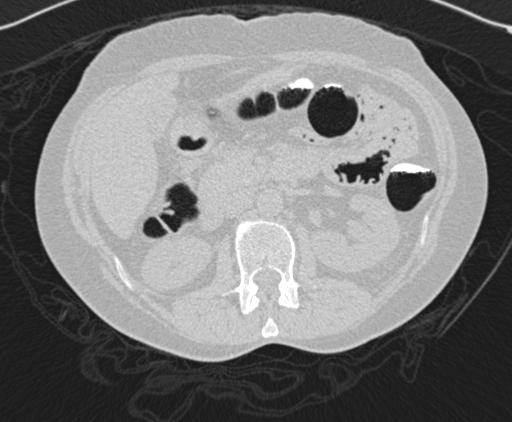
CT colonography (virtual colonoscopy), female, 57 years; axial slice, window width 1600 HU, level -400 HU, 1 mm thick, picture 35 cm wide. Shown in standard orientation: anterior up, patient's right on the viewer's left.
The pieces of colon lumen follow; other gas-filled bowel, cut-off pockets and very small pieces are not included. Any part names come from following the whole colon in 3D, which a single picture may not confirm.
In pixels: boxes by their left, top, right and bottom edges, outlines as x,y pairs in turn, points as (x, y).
Patient prone (face down): fluid settles along the front wall.
Level: about 8 cm above the top of the iliac crests. 6 separate pieces of colon lumen.
Hepatic flexure, on the patient's right, at (l=144, t=218, r=164, b=236): 1.1 cm wide, gas-filled, no fluid. Hepatic flexure, on the patient's right, at outline (176,185,182,185,194,196,195,202,192,206,196,212,190,217,182,217,179,226,174,231,161,216,163,214,170,216,175,214,175,210,169,207,172,205,172,200,169,198,168,194,170,193,170,189): 1.4 cm wide, filled with gas. Transverse colon, near the midline, at outline (261,94,269,94,272,97,273,107,271,110,265,114,256,114,251,117,242,116,240,114,240,109,243,108,242,104,249,100,251,101,252,105,256,107,258,98): 1.1 cm wide, filled with gas. Transverse colon, near the midline, at outline (302,78,307,79,312,84,311,87,306,89,305,97,296,105,290,107,282,106,279,100,281,97,281,93,289,92,290,88,288,85): 1.3 cm wide, 35% of it is fluid, tagged bright, near 960 HU, up to 9 mm deep, fluid at (l=288, t=78, r=312, b=90). Transverse colon, on the patient's left, at (l=308, t=84, r=356, b=136): 2.9 cm wide, about 5% fluid, tagged bright, near 380 HU, up to 4 mm deep, fluid at (l=323, t=84, r=339, b=89). Descending colon, on the patient's left, at (l=387, t=163, r=435, b=210): 2.5 cm wide, fluid fills about 20%, tagged (1020 HU), up to 8 mm deep, fluid at (l=391, t=163, r=428, b=174).